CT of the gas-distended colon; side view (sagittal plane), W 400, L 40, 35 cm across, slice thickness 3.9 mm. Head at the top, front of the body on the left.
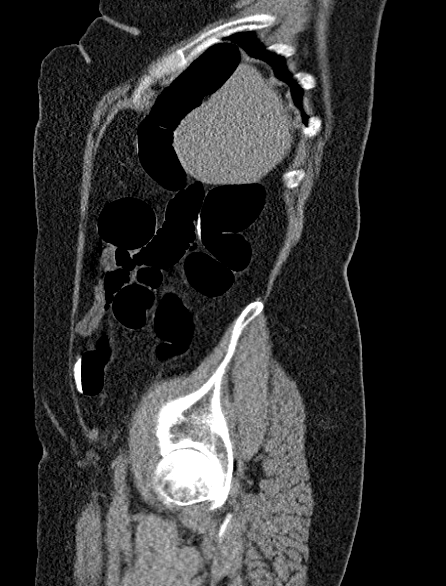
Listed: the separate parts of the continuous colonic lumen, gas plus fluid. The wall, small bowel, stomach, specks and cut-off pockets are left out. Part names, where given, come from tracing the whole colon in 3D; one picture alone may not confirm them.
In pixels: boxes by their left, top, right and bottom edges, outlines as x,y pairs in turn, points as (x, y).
Position: prone (lying on the front), as the fluid layers on the anterior side.
The plane lies 11 cm left of the midline. The open lumen of the colon shows in 7 places.
1. Colon: (l=75, t=352, r=105, b=393); 2.1 cm wide; fluid fills about 20%, tagged (840 HU), up to 7 mm deep, fluid at (l=75, t=358, r=83, b=391).
2. Colon: (l=99, t=199, r=153, b=248); 3.7 cm wide; gas only.
3. Colon: (l=114, t=286, r=150, b=327); 2.4 cm wide; filled with gas.
4. Colon: outline (220,45,232,46,237,52,237,63,227,77,215,89,205,91,199,103,185,112,172,129,154,124,160,130,171,132,168,143,182,171,177,186,167,185,141,161,140,127,174,82,194,62); 2.6 cm wide; filled with gas.
5. Colon: (l=155, t=297, r=191, b=350); 2.6 cm wide; filled with gas.
6. Colon: (l=187, t=254, r=232, b=294); 2.6 cm wide; filled with gas.
7. Colon: outline (243,185,259,187,262,195,258,212,239,230,219,230,215,233,220,236,237,235,247,244,248,260,236,269,209,249,198,231,198,221,202,219,207,197,213,190); 3.5 cm wide; under 5% fluid, tagged bright, near 630 HU, up to 3 mm deep, fluid at (l=198, t=220, r=201, b=232).